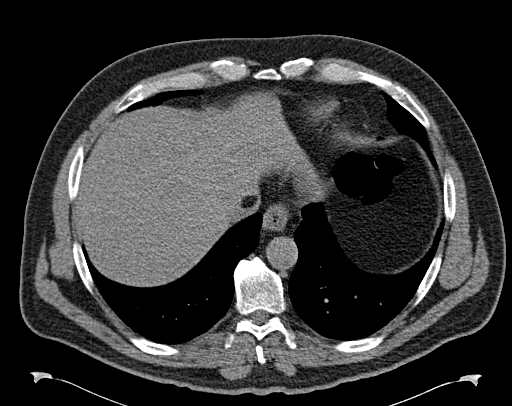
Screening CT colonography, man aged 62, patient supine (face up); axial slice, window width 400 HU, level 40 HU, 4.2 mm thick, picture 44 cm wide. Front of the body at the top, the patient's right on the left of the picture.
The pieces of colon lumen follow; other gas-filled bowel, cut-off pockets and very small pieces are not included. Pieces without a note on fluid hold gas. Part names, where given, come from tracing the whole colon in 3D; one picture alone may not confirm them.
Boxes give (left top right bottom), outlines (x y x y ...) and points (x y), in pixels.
Height: about 23 cm above the top of the iliac crests. One piece of colon lumen.
1. Splenic flexure, on the patient's left: outline (383 156 390 158 397 165 396 171 385 175 389 185 383 195 368 201 365 200 366 192 354 196 345 192 339 186 337 176 343 176 354 164 352 159 361 158 369 161 373 168 379 172 381 168 377 164 377 160); 2.6 cm wide.